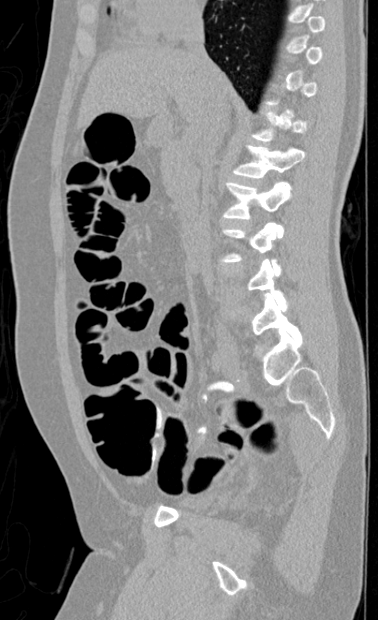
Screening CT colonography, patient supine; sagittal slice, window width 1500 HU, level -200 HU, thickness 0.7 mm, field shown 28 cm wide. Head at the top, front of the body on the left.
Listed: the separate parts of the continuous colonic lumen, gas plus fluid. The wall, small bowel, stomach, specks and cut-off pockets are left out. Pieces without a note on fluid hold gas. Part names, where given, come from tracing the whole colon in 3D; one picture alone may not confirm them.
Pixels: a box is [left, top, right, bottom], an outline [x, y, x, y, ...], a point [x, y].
The plane lies 2 cm right of the midline. Colon lumen: 4 pieces.
Cecum at [84, 385, 161, 474]: 3.9 cm wide, a little fluid, tagged (500 HU), up to 4 mm deep, fluid at [156, 408, 161, 424] and [151, 448, 155, 461]. Right colic (hepatic) flexure at [85, 114, 134, 163]: 3.4 cm wide. Rectosigmoid region at [237, 401, 260, 426]: 1.6 cm wide. Rectosigmoid region at [251, 424, 273, 448]: 1.3 cm wide.